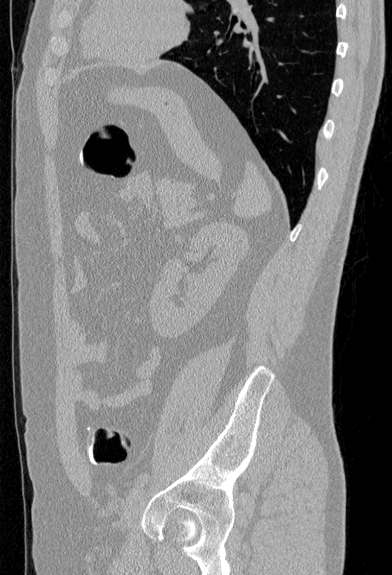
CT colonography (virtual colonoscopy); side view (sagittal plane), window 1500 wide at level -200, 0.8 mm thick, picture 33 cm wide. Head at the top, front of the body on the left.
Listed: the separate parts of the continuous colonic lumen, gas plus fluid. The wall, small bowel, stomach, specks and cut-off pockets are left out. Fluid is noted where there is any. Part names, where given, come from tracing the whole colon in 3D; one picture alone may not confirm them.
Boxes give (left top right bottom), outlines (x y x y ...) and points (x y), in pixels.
The fluid lies against the front wall of the bowel, so the patient is prone.
The plane lies 6 cm left of the midline. 2 separate pieces of colon lumen.
| Part | Place | Width | Content |
| --- | --- | --- | --- |
| transverse colon | (83 126 134 176) | 3.0 cm | gas, with bright residue at its wall |
| sigmoid colon | (88 429 126 463) | 2.0 cm | 20% of it is fluid, contrast-tagged, about 380 HU, up to 8 mm deep, fluid at (88 430 96 462) |